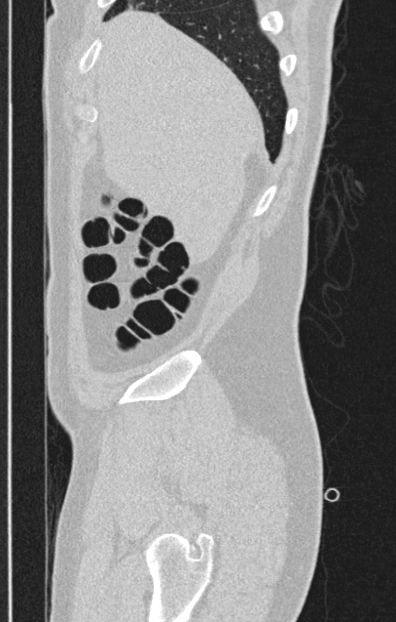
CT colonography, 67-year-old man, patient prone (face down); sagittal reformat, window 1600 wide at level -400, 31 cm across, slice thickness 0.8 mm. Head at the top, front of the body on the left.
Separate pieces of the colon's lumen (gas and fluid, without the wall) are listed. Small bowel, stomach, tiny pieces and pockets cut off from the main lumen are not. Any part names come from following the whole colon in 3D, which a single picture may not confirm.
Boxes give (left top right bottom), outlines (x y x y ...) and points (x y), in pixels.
The plane lies 13 cm right of the midline. 5 separate pieces of colon lumen.
Cecum-ascending junction at outline (120 327 123 327 138 340 131 346 127 346 125 348 122 347 121 342 117 336 117 331): 1.1 cm wide, filled with gas. Cecum-ascending junction at (127 320 149 337): 0.5 cm wide, gas-filled, no fluid. Ascending colon near the cecum at (134 300 173 334): 2.3 cm wide, gas only. Ascending colon at outline (170 289 176 289 187 296 188 302 183 312 169 303 164 298 166 292): 1.2 cm wide, filled with gas. Ascending colon at (182 280 196 293): 0.9 cm wide, gas-filled, no fluid.